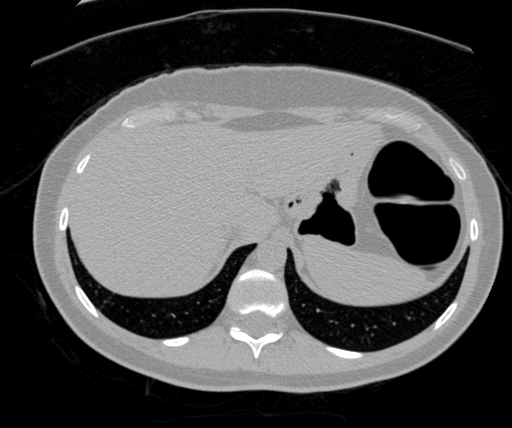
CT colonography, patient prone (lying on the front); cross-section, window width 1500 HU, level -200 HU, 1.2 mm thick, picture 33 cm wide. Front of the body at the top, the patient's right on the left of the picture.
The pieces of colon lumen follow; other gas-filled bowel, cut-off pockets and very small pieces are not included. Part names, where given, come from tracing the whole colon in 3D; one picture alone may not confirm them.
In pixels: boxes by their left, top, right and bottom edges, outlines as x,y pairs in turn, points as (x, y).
The slice lies about 16 cm above the iliac crests. Colon lumen: 2 pieces.
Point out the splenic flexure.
On the patient's left, (l=368, t=141, r=453, b=200), 3.3 cm wide, no fluid; descending colon running into the splenic flexure, on the patient's left, (l=375, t=203, r=459, b=264), 3.8 cm wide, filled with gas.